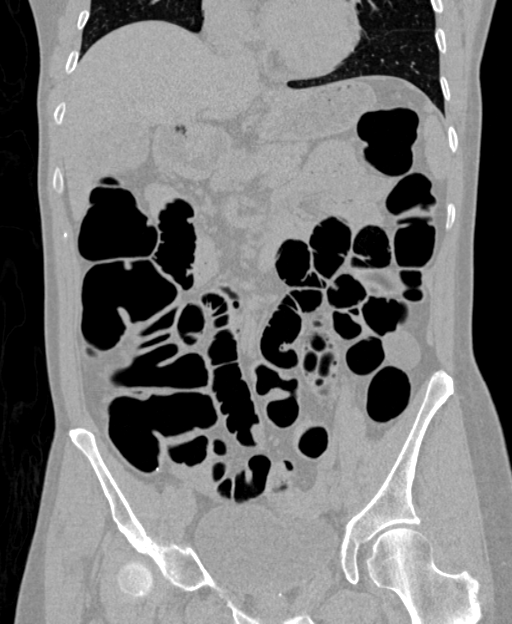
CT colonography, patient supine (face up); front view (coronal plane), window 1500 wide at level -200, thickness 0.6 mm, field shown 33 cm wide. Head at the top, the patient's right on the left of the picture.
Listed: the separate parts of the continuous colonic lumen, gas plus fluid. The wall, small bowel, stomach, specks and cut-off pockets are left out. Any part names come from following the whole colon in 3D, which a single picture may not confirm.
Pixels: a box is [left, top, right, bottom], an outline [x, y, x, y, ...], a point [x, y].
14 separate pieces of colon lumen.
1. Loop of colon, on the patient's right: [79, 188, 156, 259]; 3.8 cm wide; no fluid.
2. Loop of colon, on the patient's right: outline [142, 260, 148, 260, 174, 286, 174, 298, 146, 319, 133, 322, 128, 311, 118, 305, 115, 309, 123, 332, 110, 348, 98, 348, 85, 338, 82, 330, 86, 274, 95, 265, 115, 262, 122, 262, 122, 267, 130, 270, 132, 263]; 3.1 cm wide; gas-filled, no fluid.
3. Loop of colon, on the patient's right: outline [179, 392, 208, 396, 216, 419, 206, 427, 195, 425, 173, 435, 152, 429, 158, 448, 157, 465, 150, 471, 139, 469, 122, 454, 109, 434, 112, 402, 118, 397, 145, 401, 152, 395, 170, 396]; 2.8 cm wide; filled with gas.
4. Loop of colon, on the patient's right: outline [169, 344, 176, 346, 175, 353, 158, 361, 155, 366, 163, 367, 184, 355, 197, 354, 206, 370, 205, 385, 178, 388, 170, 385, 125, 385, 114, 380, 114, 377, 128, 369, 137, 357]; 2.0 cm wide; gas only.
5. Loop of colon, on the patient's right: [141, 334, 168, 346]; 0.3 cm wide; no fluid.
6. Loop of colon, on the patient's right: [142, 310, 175, 334]; 0.7 cm wide; filled with gas.
7. Loop of colon, near the midline: outline [259, 366, 264, 366, 267, 369, 276, 372, 278, 378, 282, 381, 295, 380, 296, 386, 292, 393, 290, 390, 283, 389, 280, 386, 272, 386, 266, 393, 259, 394, 257, 391, 258, 375, 256, 371]; 1.2 cm wide; gas-filled, no fluid.
8. Loop of colon, near the midline: [267, 396, 297, 426]; 1.6 cm wide; no fluid.
9. Loop of colon, on the patient's left: [299, 427, 326, 457]; 1.6 cm wide; no fluid.
10. Loop of colon, on the patient's left: [358, 108, 417, 175]; 3.0 cm wide; gas-filled, no fluid.
11. Loop of colon, on the patient's left: [367, 366, 409, 421]; 2.6 cm wide; gas only.
12. Loop of colon, on the patient's left: outline [414, 173, 421, 174, 429, 181, 429, 193, 434, 201, 427, 203, 425, 207, 423, 207, 422, 203, 416, 203, 413, 206, 402, 209, 400, 212, 391, 212, 386, 202, 389, 194, 401, 179]; 1.9 cm wide; no fluid.
13. Loop of colon, on the patient's left: [395, 218, 434, 266]; 2.4 cm wide; filled with gas.
14. Loop of colon, on the patient's left: [401, 272, 421, 299]; 0.9 cm wide; filled with gas.